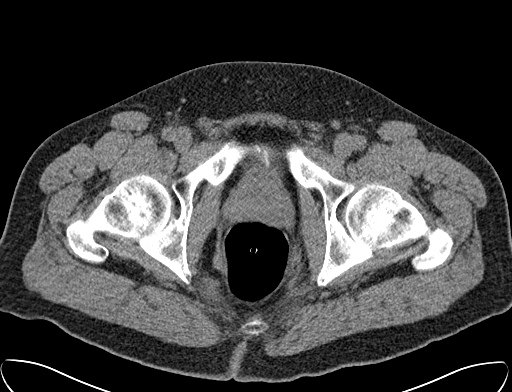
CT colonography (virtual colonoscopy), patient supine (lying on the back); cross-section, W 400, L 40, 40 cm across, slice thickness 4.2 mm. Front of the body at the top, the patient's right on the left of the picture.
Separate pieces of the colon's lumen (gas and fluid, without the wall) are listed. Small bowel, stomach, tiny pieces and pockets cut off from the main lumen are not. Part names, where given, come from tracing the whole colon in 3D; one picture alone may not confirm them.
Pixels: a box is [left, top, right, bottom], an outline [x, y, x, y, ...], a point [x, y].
Level: about 16 cm below the top of the iliac crests. One piece of colon lumen.
1. Rectum, near the midline: [226, 226, 286, 297]; 4.3 cm wide; gas only.